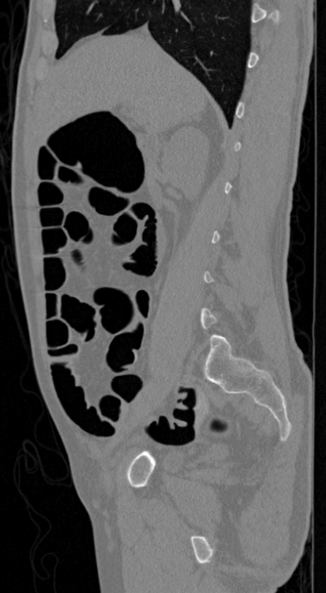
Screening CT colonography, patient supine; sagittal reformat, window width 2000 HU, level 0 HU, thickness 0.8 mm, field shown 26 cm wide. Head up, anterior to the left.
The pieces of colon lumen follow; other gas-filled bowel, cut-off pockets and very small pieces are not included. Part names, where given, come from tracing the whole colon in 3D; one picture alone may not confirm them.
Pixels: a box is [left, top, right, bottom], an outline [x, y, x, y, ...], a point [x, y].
The plane lies 4 cm right of the midline. Colon lumen: 2 pieces.
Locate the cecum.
[94, 288, 132, 333], 2.3 cm wide, filled with gas.
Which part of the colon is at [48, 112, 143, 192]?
Hepatic flexure running into the ascending colon, 4.5 cm wide, gas only.